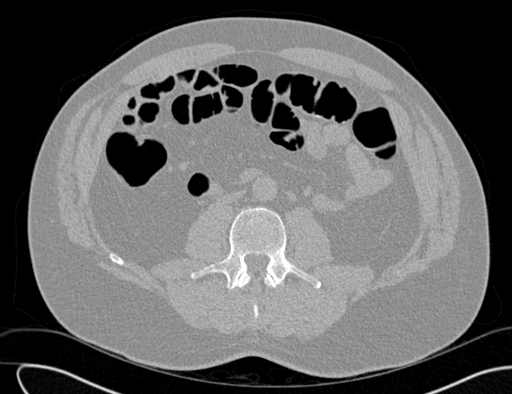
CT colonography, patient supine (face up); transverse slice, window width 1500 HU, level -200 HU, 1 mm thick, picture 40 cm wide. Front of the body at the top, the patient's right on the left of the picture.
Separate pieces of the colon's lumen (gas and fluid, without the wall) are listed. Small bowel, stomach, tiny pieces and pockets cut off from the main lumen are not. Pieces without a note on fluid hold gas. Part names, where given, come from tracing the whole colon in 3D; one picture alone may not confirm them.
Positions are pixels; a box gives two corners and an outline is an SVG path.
The slice lies about 4 cm above the iliac crests. The open lumen of the colon shows in 4 places.
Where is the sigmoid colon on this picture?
On the patient's left, outline M286 74L312 77L311 83L315 87L319 82L313 95L314 107L324 88L330 82H334L340 89L345 88L355 101L353 113L339 122L334 114L328 118L314 110L308 112L302 104H293L290 98V81L282 92L279 93L276 88L277 79Z, 2.1 cm wide.
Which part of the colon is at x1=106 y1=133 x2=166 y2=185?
Ascending colon, 2.8 cm wide.
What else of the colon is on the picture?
Descending colon, on the patient's left, x1=353 y1=108 x2=395 y2=147, 2.7 cm wide.
Descending colon, on the patient's left, x1=376 y1=146 x2=394 y2=158, 0.7 cm wide.